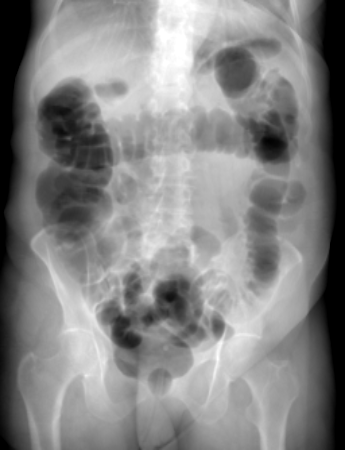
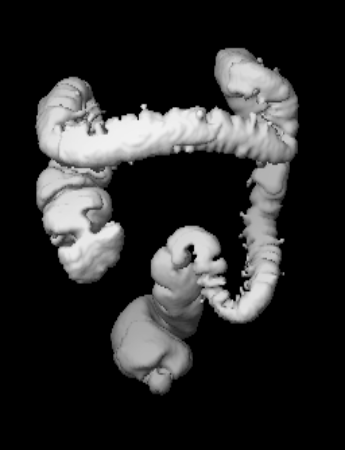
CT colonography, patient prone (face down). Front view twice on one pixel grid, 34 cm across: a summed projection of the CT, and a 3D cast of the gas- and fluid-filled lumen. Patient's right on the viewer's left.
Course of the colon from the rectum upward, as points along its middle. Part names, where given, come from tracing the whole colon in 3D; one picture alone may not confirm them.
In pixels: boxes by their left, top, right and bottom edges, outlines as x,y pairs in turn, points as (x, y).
Rectum: (165, 385) to (151, 358) to (135, 324) to (148, 313).
Rectosigmoid region: (148, 313) to (178, 320) to (183, 302).
Sigmoid colon: (183, 302) to (182, 284) to (172, 259) to (199, 239) to (211, 274) to (227, 309) to (253, 302) to (259, 286).
Junction of the sigmoid and descending colon: (259, 286) to (266, 266) to (264, 239) to (260, 223).
Descending colon: (260, 223) to (270, 189) to (273, 157) to (262, 123) to (241, 90) to (235, 69).
Left colic (splenic) flexure: (235, 69) to (257, 76) to (283, 98) to (284, 114).
Transverse colon: (284, 114) to (275, 148) to (249, 138) to (211, 134) to (173, 126) to (134, 130) to (99, 146) to (61, 146) to (57, 116).
Right colic (hepatic) flexure: (57, 116) to (64, 99) to (78, 118).
Ascending colon: (78, 118) to (88, 151) to (76, 185) to (73, 213) to (77, 211).
Cecum-ascending junction: (77, 211) to (79, 223).
Cecum: (79, 223) to (82, 255) to (83, 257).
Length along the centre, lowest rectum to cecum: 145 cm. Lumen volume: 1,470 mL gas, 260 mL fluid. Most fluid lies in the transverse colon (80 mL). The lumen is widest in the rectum (4.1 cm). The splenic flexure is 14 cm and the hepatic flexure 12 cm above the top of the iliac crests.